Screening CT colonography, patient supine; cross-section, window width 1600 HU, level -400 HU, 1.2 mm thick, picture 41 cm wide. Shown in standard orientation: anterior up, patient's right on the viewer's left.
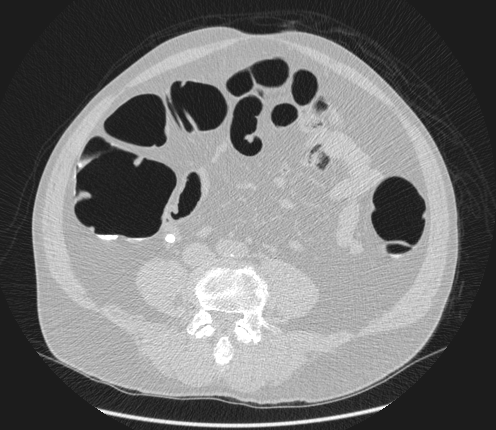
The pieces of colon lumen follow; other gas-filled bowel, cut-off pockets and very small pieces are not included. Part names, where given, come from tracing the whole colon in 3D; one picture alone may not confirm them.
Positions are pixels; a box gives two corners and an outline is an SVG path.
The slice lies at the top of the iliac crests. The open lumen of the colon shows in 5 places.
| Part | Side | Place | Width | Content |
| --- | --- | --- | --- | --- |
| cecum | on the patient's right | x1=75 y1=137 x2=175 y2=240 | 5.7 cm | under 5% fluid, tagged bright, near 1210 HU, up to 6 mm deep, fluid at x1=99 y1=233 x2=118 y2=239 |
| sigmoid colon | on the patient's right | x1=104 y1=94 x2=165 y2=145 | 3.8 cm | no fluid |
| sigmoid colon | near the midline | x1=171 y1=82 x2=226 y2=130 | 3.0 cm | no fluid |
| descending colon near the sigmoid colon | on the patient's left | x1=372 y1=177 x2=424 y2=243 | 3.9 cm | no fluid |
| descending colon | on the patient's left | x1=387 y1=245 x2=409 y2=252 | 0.6 cm | gas only |